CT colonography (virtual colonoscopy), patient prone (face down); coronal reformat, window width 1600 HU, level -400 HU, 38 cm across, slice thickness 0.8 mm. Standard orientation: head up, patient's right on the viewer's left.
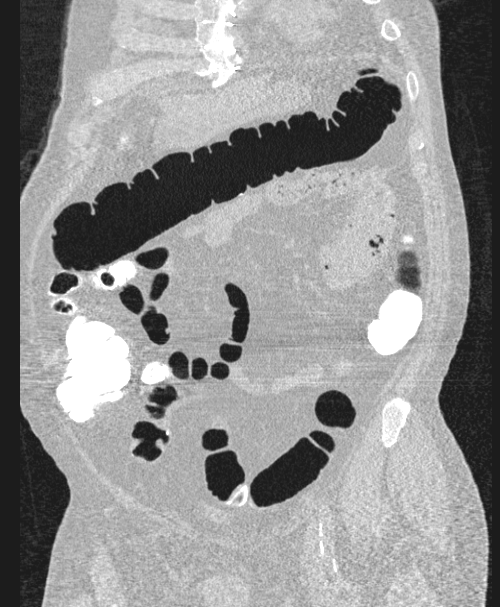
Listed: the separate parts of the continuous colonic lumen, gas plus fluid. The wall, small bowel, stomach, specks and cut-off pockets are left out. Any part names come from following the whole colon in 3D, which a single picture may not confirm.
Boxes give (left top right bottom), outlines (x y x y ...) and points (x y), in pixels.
10 separate pieces of colon lumen.
Transverse colon near the left colic (splenic) flexure, across the midline, at outline (372 77 397 88 400 106 391 108 394 119 379 139 354 158 274 172 230 199 211 198 202 210 92 269 64 268 56 257 54 222 70 205 88 203 93 216 105 188 122 183 130 190 145 170 158 179 153 166 164 157 184 152 193 163 193 153 202 147 210 154 213 144 231 146 231 133 239 128 254 128 260 139 262 124 282 121 289 129 292 116 309 112 324 120 327 131 329 119 339 127 333 113 347 115 337 106 340 96 351 89 362 93 357 81): 4.6 cm wide, gas, with bright residue at its wall. Cecum, on the patient's right, at (57 320 129 421): 4.3 cm wide, filled with fluid, contrast-tagged, about 1730 HU. Sigmoid colon, on the patient's right, at outline (143 421 149 422 156 429 164 431 164 434 167 436 166 441 164 441 161 437 158 437 154 441 154 445 158 448 160 453 153 459 147 459 144 456 133 452 136 447 144 440 143 437 133 436 136 424): 1.3 cm wide, filled with gas. Sigmoid colon, on the patient's right, at outline (169 386 174 389 175 398 172 399 169 403 160 407 162 408 163 412 159 416 161 414 160 413 156 411 151 412 147 406 159 408 161 406 158 403 151 401 151 395 153 395 156 392 155 390 156 391 157 388 165 390): 1.2 cm wide, gas-filled, no fluid. Sigmoid colon, near the midline, at (203 430 227 450): 1.5 cm wide, no fluid. Sigmoid colon, near the midline, at (206 451 244 500): 2.6 cm wide, gas, with bright residue at its wall. Sigmoid colon, on the patient's left, at outline (302 438 306 438 327 457 315 479 284 500 257 505 251 494 254 479): 2.9 cm wide, gas-filled, no fluid. Sigmoid colon, on the patient's left, at outline (316 431 324 433 331 438 333 445 330 451 328 451 325 447 319 444 310 435 311 433): 0.9 cm wide, filled with gas. Sigmoid colon, on the patient's left, at (315 391 354 427): 2.6 cm wide, filled with gas. Descending colon near the sigmoid colon, on the patient's left, at outline (402 268 414 268 416 271 419 285 415 293 421 301 421 319 415 333 400 348 391 354 378 354 369 343 369 326 380 318 380 308 389 295 395 290 404 289 398 281): 3.2 cm wide, filled with fluid, tagged bright, near 1060 HU.